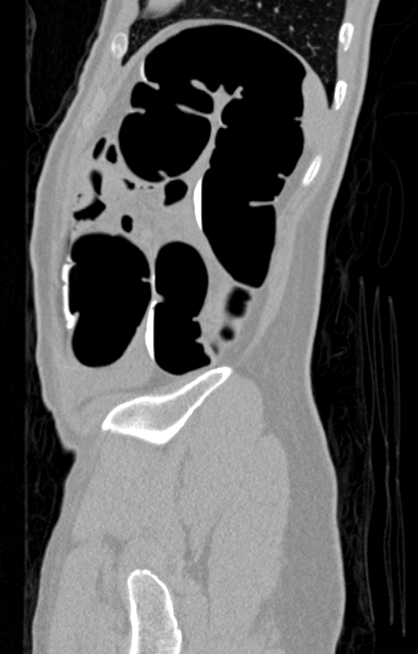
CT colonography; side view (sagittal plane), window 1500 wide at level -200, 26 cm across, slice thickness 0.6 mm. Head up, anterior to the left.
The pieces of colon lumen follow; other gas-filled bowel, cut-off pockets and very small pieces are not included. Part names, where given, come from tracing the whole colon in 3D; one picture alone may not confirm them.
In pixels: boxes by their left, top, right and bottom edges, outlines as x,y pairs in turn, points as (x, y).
Patient prone (lying on the front): fluid settles along the anterior wall.
The plane lies 9 cm left of the midline. Colon lumen: 4 pieces.
1. Loop of colon: (l=62, t=234, r=150, b=366); 5.0 cm wide; 5% of it is fluid, tagged bright, near 580 HU, fluid at (l=62, t=264, r=78, b=327).
2. Loop of colon: outline (214,25,259,34,296,57,304,70,302,110,293,117,302,133,301,153,288,175,276,174,283,184,273,199,248,202,274,210,273,244,259,286,227,271,198,225,194,203,198,180,211,167,217,133,228,127,222,112,243,97,244,87,228,93,223,84,211,90,201,80,189,80,209,95,212,110,175,103,185,114,204,117,210,127,204,147,179,174,159,169,161,179,142,178,120,147,125,117,146,111,132,105,134,87,142,82,160,89,146,76,146,57,183,30); 4.5 cm wide; under 5% fluid, contrast-tagged, about 950 HU, up to 6 mm deep, fluid at (l=194, t=180, r=202, b=225).
3. Loop of colon: (l=145, t=241, r=209, b=374); 3.1 cm wide; 5% of it is fluid, tagged bright, near 920 HU, up to 7 mm deep, fluid at (l=145, t=303, r=156, b=359).
4. Loop of colon: (l=229, t=288, r=248, b=315); 0.9 cm wide; filled with gas.